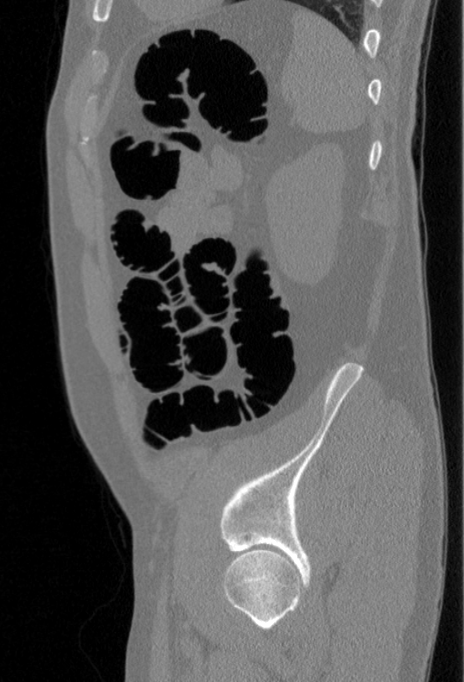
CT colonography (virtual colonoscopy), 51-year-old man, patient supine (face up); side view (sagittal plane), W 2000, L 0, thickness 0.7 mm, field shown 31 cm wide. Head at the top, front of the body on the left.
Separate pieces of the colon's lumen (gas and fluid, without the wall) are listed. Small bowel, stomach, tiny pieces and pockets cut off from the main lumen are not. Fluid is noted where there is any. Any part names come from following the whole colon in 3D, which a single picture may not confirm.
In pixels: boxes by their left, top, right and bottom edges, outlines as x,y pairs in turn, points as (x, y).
The plane lies 10 cm left of the midline. The open lumen of the colon shows in 6 places.
| Part | Place | Width |
| --- | --- | --- |
| transverse colon | (l=111, t=137, r=179, b=198) | 2.9 cm |
| descending colon running into the left colic (splenic) flexure | (l=135, t=30, r=266, b=139) | 3.8 cm |
| sigmoid colon | (l=145, t=430, r=163, b=448) | 0.6 cm |
| sigmoid colon near the descending colon | outline (198,386,210,388,215,403,220,401,220,393,228,390,236,400,240,399,250,419,238,406,240,419,236,424,201,430,190,423,188,435,171,439,146,424,148,409,153,401,162,403,164,396,177,393,178,404,182,406,185,400,183,394) | 2.3 cm |
| transverse colon near the left colic (splenic) flexure | (l=170, t=133, r=199, b=150) | 0.8 cm |
| descending colon near the sigmoid colon | outline (254,256,265,265,261,273,267,275,271,289,267,298,279,298,278,307,287,312,286,328,270,333,273,338,289,339,294,368,285,391,274,404,263,401,268,410,258,417,247,401,254,394,245,386,245,381,254,376,240,366,237,350,243,344,235,343,231,335,231,327,240,319,236,313,242,310,234,303,236,279) | 3.0 cm |